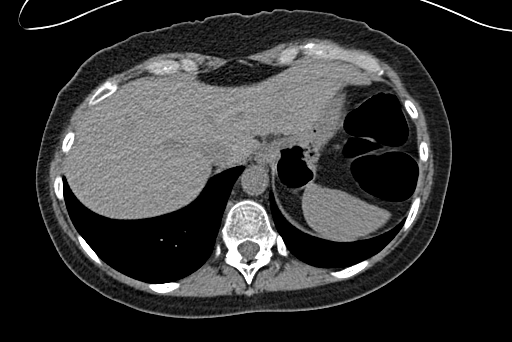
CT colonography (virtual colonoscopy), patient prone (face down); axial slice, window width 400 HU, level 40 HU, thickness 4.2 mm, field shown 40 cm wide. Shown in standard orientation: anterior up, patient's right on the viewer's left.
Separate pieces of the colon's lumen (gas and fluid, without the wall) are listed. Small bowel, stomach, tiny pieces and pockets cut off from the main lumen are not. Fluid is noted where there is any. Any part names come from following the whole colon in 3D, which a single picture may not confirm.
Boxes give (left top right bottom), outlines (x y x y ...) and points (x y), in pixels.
Level: about 17 cm above the top of the iliac crests. The open lumen of the colon shows in 4 places.
Transverse colon near the splenic flexure, on the patient's left, at outline (382 94 393 96 393 98 386 96 383 98 401 113 406 126 406 135 398 144 384 142 379 136 372 134 353 134 345 127 349 114 375 96): 2.9 cm wide. Splenic flexure, on the patient's left, at (347 139 374 153): 1.1 cm wide. Descending colon running into the splenic flexure, on the patient's left, at outline (363 157 372 157 366 170 359 178 357 178 353 171 353 164 355 161): 1.1 cm wide. Descending colon near the splenic flexure, on the patient's left, at (361 153 417 200): 3.4 cm wide.
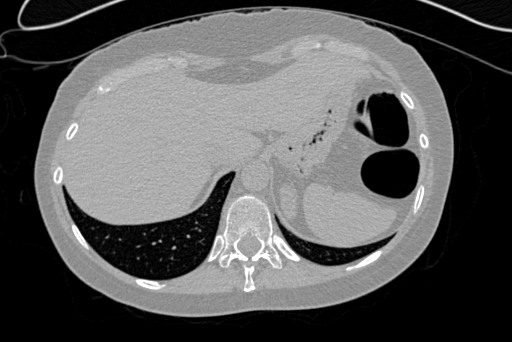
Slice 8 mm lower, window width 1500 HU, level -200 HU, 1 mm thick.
Colon lumen: 3 pieces.
Transverse colon near the splenic flexure, on the patient's left, at (355 122 369 136): 0.5 cm wide. Descending colon near the splenic flexure, on the patient's left, at (361 150 418 197): 3.6 cm wide. Transverse colon near the splenic flexure, on the patient's left, at (368 93 408 146): 2.8 cm wide.
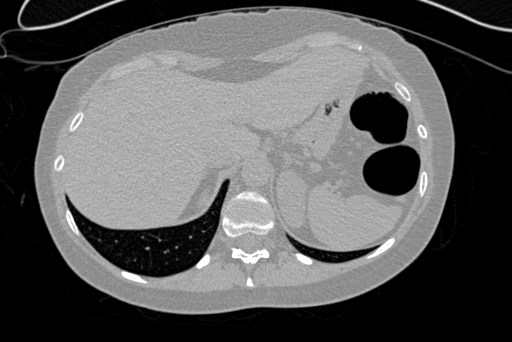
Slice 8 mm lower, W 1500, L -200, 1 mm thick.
Colon lumen: 2 pieces.
Transverse colon near the splenic flexure, on the patient's left, at (350 92 407 143): 3.2 cm wide. Descending colon near the splenic flexure, on the patient's left, at (363 146 419 194): 3.6 cm wide.